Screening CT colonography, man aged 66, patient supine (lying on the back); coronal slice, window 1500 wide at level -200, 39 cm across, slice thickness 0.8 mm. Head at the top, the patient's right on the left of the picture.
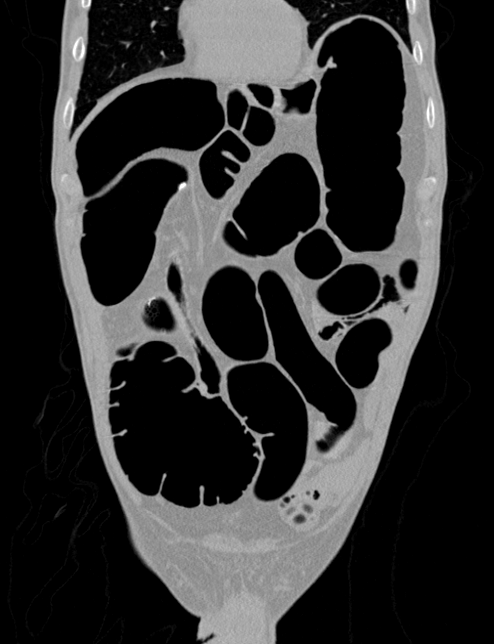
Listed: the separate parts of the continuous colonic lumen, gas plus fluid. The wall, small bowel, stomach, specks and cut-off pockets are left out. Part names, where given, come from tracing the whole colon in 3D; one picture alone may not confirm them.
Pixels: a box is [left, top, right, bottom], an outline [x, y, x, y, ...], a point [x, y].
The open lumen of the colon shows in 9 places.
| Part | Side | Place | Width | Content |
| --- | --- | --- | --- | --- |
| loop of colon | on the patient's right | outline [177, 78, 214, 84, 223, 112, 222, 127, 195, 150, 162, 145, 151, 148, 129, 160, 95, 193, 85, 195, 76, 156, 82, 133, 121, 94, 141, 84] | 5.4 cm | filled with gas |
| loop of colon | on the patient's right | outline [152, 159, 183, 168, 186, 179, 177, 184, 162, 209, 153, 231, 152, 254, 140, 282, 120, 301, 103, 304, 92, 292, 82, 255, 86, 205, 104, 196, 135, 165] | 5.4 cm | gas, with bright residue at its wall |
| loop of colon | on the patient's right | [109, 341, 259, 507] | 6.9 cm | gas-filled, no fluid |
| loop of colon | on the patient's right | [146, 301, 172, 329] | 1.5 cm | no fluid |
| loop of colon | near the midline | [202, 267, 267, 359] | 4.4 cm | no fluid |
| loop of colon | on the patient's left | [224, 154, 319, 255] | 5.4 cm | gas only |
| loop of colon | near the midline | outline [258, 362, 270, 363, 279, 371, 300, 396, 306, 413, 305, 454, 300, 470, 283, 494, 268, 500, 256, 495, 255, 485, 266, 458, 262, 439, 275, 433, 249, 427, 248, 417, 234, 408, 228, 388, 231, 370] | 4.4 cm | no fluid |
| loop of colon | on the patient's left | [316, 18, 404, 251] | 6.5 cm | filled with gas |
| loop of colon | on the patient's left | [400, 261, 416, 287] | 1.2 cm | no fluid |